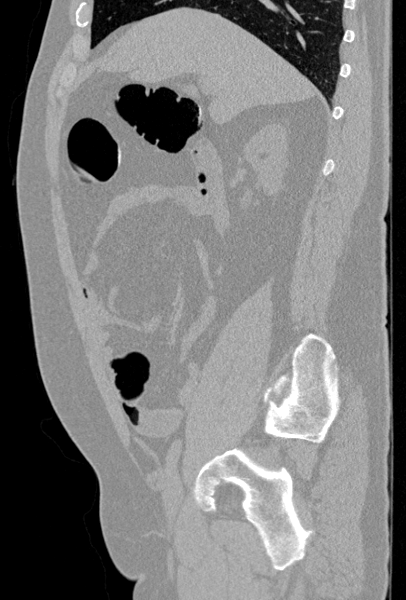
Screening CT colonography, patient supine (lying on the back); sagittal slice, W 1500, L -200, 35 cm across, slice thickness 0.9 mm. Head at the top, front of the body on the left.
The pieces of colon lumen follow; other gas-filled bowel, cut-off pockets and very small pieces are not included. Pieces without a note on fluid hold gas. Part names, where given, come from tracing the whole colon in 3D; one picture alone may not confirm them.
Pixels: a box is [left, top, right, bottom], an outline [x, y, x, y, ...], a point [x, y].
The plane lies 6 cm right of the midline. The open lumen of the colon shows in 3 places.
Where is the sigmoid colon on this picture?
[112, 352, 148, 399], 2.6 cm wide.
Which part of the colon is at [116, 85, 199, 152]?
Right colic (hepatic) flexure running into the ascending colon, 3.7 cm wide.
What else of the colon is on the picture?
Transverse colon, [68, 118, 116, 180], 3.9 cm wide, gas, with bright residue at its wall.